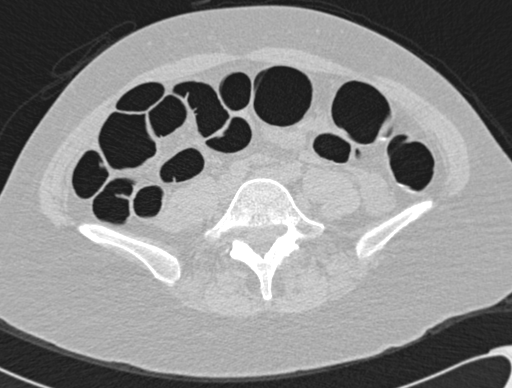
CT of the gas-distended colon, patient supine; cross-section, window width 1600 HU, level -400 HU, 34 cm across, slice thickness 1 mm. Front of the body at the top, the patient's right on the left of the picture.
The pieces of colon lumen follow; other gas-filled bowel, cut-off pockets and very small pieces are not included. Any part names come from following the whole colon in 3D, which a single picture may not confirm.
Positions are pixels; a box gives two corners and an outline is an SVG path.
The slice lies about 1 cm below the iliac crests. Colon lumen: 5 pieces.
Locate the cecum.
On the patient's right, x1=99 y1=113 x2=155 y2=168, 3.1 cm wide, gas only.
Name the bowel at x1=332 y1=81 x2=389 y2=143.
Transverse colon, 3.4 cm wide, no fluid.
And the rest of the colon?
Transverse colon, near the midline, x1=254 y1=66 x2=311 y2=125, 3.6 cm wide, gas-filled, no fluid.
Sigmoid colon near the descending colon, on the patient's left, x1=314 y1=134 x2=349 y2=161, 1.6 cm wide, gas-filled, no fluid.
Junction of the sigmoid and descending colon, on the patient's left, x1=388 y1=136 x2=433 y2=189, 2.7 cm wide, no fluid.
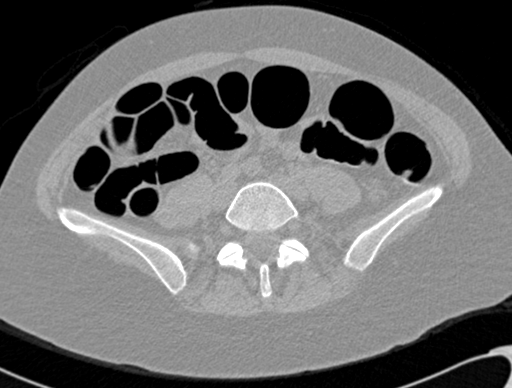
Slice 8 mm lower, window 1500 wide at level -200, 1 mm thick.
Colon lumen: 5 pieces.
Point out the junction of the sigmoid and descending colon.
Sigmoid colon near the descending colon, on the patient's left, outline M316 122H320L322 128L327 125V122H330L339 133L350 140L366 149H374L377 153L375 161L372 163L362 158L354 164L345 160L326 158L320 156L314 146L310 151H304L301 148L303 133Z, 1.9 cm wide, filled with gas; on the patient's left, x1=385 y1=132 x2=430 y2=181, 2.4 cm wide, gas-filled, no fluid.
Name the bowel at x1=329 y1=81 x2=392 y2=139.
Transverse colon, 3.4 cm wide, filled with gas.
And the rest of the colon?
Cecum, on the patient's right, x1=113 y1=117 x2=132 y2=142, 1.2 cm wide, gas only.
Transverse colon, near the midline, x1=251 y1=66 x2=308 y2=127, 3.8 cm wide, no fluid.
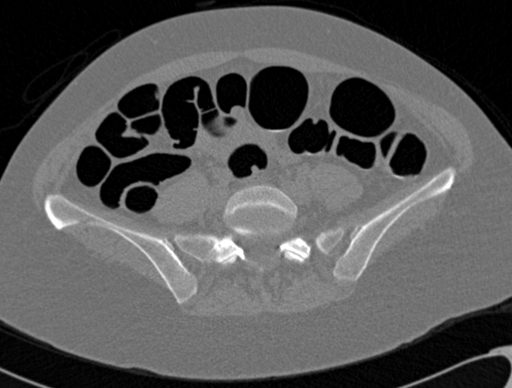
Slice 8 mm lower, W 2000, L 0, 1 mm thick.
6 separate pieces of colon lumen.
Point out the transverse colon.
Near the midline, x1=249 y1=67 x2=307 y2=128, 3.8 cm wide, gas-filled, no fluid; on the patient's left, x1=330 y1=78 x2=394 y2=136, 3.5 cm wide, gas-filled, no fluid.
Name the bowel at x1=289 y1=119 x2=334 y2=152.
Sigmoid colon, 1.8 cm wide, filled with gas.
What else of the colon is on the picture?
Junction of the sigmoid and descending colon, on the patient's left, x1=337 y1=137 x2=374 y2=167, 1.5 cm wide, filled with gas.
Junction of the sigmoid and descending colon, on the patient's left, x1=381 y1=133 x2=394 y2=155, 0.6 cm wide, no fluid.
Junction of the sigmoid and descending colon, on the patient's left, x1=390 y1=134 x2=425 y2=174, 2.0 cm wide, no fluid.